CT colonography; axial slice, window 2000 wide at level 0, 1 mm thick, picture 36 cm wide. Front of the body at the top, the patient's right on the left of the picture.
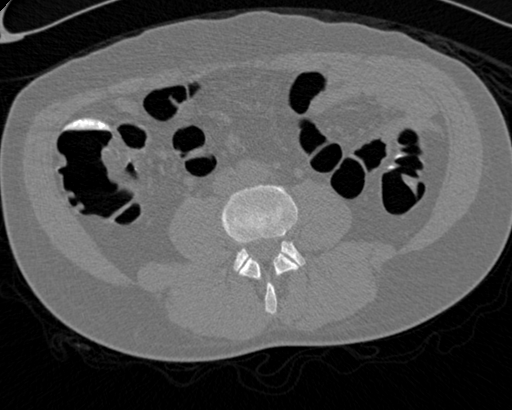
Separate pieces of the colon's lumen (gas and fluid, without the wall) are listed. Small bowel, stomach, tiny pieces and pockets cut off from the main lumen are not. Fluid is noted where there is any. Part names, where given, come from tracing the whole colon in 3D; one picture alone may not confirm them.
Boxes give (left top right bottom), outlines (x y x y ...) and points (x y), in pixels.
The fluid lies against the front wall of the bowel, so the patient is prone (face down).
Level: about 2 cm above the iliac crests. 3 separate pieces of colon lumen.
1. Cecum near the ascending colon, on the patient's right: outline (80 119 98 120 109 127 110 137 106 144 101 145 98 159 105 168 107 179 116 185 114 193 130 196 107 216 83 213 85 205 79 200 73 205 70 199 76 195 65 188 64 175 59 171 68 161 58 148 58 139 65 126); 2.9 cm wide; about 10% fluid, tagged bright, near 780 HU, up to 10 mm deep, fluid at (63 119 109 132).
2. Cecum-ascending junction, on the patient's right: (116 205 139 223); 0.8 cm wide.
3. Descending colon, on the patient's left: outline (406 130 413 132 416 136 414 145 418 148 419 152 415 155 417 160 420 162 421 167 414 169 416 176 405 172 401 172 399 175 403 183 408 187 416 200 418 198 419 183 423 185 423 192 420 197 405 211 400 213 392 213 387 210 384 205 382 179 384 174 401 166 396 162 396 160 407 157 411 154 403 150 409 146 408 144 399 142 400 135); 2.0 cm wide; gas, with bright residue at its wall.